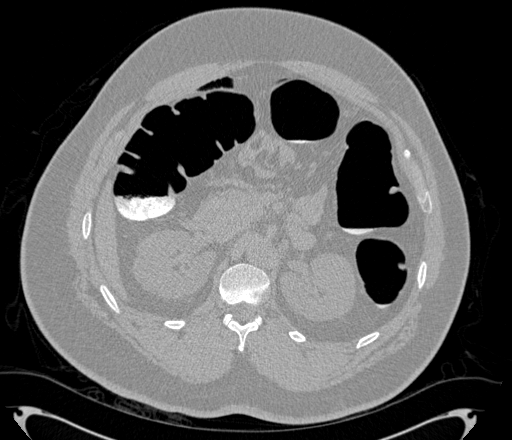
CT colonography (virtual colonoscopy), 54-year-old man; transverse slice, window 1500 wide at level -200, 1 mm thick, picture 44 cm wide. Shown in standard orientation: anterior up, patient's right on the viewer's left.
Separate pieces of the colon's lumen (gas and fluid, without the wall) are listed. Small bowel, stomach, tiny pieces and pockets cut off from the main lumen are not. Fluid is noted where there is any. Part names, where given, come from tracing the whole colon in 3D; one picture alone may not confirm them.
Pixels: a box is [left, top, right, bottom], an outline [x, y, x, y, ...], a point [x, y].
Patient supine: fluid settles along the posterior wall.
Height: about 12 cm above the top of the iliac crests. 4 separate pieces of colon lumen.
1. Transverse colon running into the right colic (hepatic) flexure, on the patient's right: outline [214, 92, 243, 95, 250, 101, 254, 120, 250, 135, 242, 142, 234, 138, 233, 145, 226, 150, 215, 139, 221, 155, 198, 174, 187, 175, 178, 162, 176, 170, 184, 178, 185, 186, 176, 192, 167, 184, 169, 210, 165, 213, 143, 220, 125, 217, 114, 198, 114, 184, 120, 172, 132, 175, 135, 170, 118, 161, 123, 153, 141, 158, 125, 148, 139, 129, 150, 136, 154, 134, 142, 125, 146, 115, 161, 106, 168, 106, 175, 116, 179, 115, 177, 103, 196, 97, 206, 100, 207, 94]; 4.4 cm wide; fluid fills about 10%, contrast-tagged, about 570 HU, up to 23 mm deep, fluid at [114, 194, 169, 220].
2. Transverse colon, on the patient's left: [271, 80, 338, 139]; 4.8 cm wide; gas-filled; some tagged residue lies along the wall.
3. Transverse colon, on the patient's left: [336, 121, 407, 234]; 4.7 cm wide; a little fluid, tagged bright, near 350 HU, up to 7 mm deep, fluid at [343, 227, 371, 234].
4. Descending colon, on the patient's left: [356, 239, 406, 303]; 3.5 cm wide.